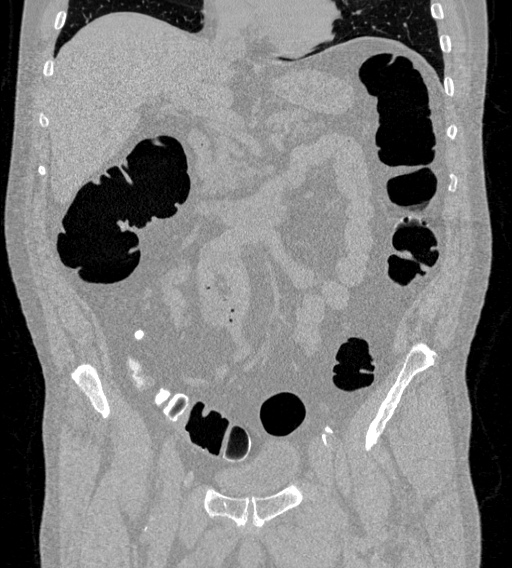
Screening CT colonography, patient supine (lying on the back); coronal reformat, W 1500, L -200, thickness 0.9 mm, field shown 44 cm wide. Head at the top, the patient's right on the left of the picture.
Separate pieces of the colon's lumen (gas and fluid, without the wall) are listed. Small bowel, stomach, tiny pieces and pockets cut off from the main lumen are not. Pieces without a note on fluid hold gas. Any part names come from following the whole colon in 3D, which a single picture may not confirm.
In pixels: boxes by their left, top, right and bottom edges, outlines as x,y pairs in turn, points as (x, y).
10 separate pieces of colon lumen.
1. Colonic loop, on the patient's right: outline (162,136,176,140,185,156,189,181,185,199,173,203,176,210,171,215,151,215,139,227,130,225,126,217,119,218,115,222,119,230,137,238,137,244,126,253,138,250,138,262,127,276,112,282,84,279,79,272,83,267,65,264,58,251,59,234,66,233,63,220,68,210,84,185,97,186,103,175,112,177,108,169,116,167,132,186,134,182,123,168,129,168,127,156,145,140,165,147,159,139); 4.9 cm wide.
2. Colonic loop, on the patient's right: outline (160,389,166,390,169,393,170,397,181,394,186,398,187,404,183,411,175,419,169,418,165,413,165,411,169,408,173,401,172,398,169,399,167,402,165,400,159,404,156,402,156,395); 1.2 cm wide; part gas, part fluid.
3. Colonic loop, on the patient's right: outline (198,402,203,405,200,412,203,418,210,412,217,412,222,419,224,418,227,421,217,454,210,452,206,446,203,448,193,441,190,432,186,429,191,412); 2.6 cm wide.
4. Colonic loop, near the midline: (l=224, t=426, r=249, b=460); 1.8 cm wide; gas-filled; some tagged residue lies along the wall.
5. Colonic loop, near the midline: (l=260, t=393, r=304, b=435); 3.4 cm wide.
6. Colonic loop, on the patient's left: (l=333, t=338, r=373, b=389); 2.4 cm wide.
7. Colonic loop, on the patient's left: (l=359, t=54, r=434, b=165); 4.7 cm wide.
8. Colonic loop, on the patient's left: (l=387, t=168, r=436, b=205); 2.6 cm wide.
9. Colonic loop, on the patient's left: outline (392,255,395,255,400,259,413,261,417,263,419,269,424,273,422,275,416,272,406,284,396,281,389,274,388,260); 2.0 cm wide.
10. Colonic loop, on the patient's left: outline (411,225,426,228,431,232,435,244,430,246,429,250,432,252,435,250,437,252,437,257,431,265,417,260,409,249,396,249,393,245,393,236,398,229); 2.3 cm wide.